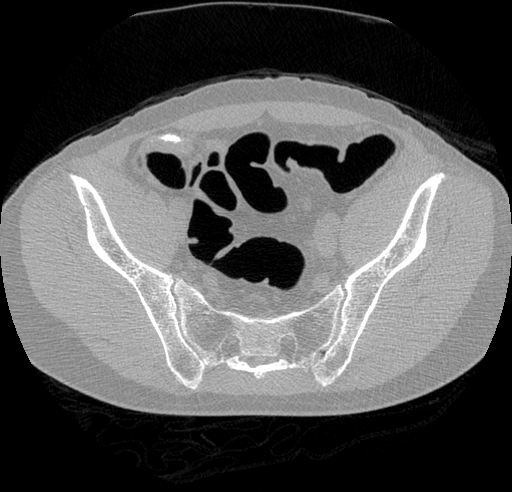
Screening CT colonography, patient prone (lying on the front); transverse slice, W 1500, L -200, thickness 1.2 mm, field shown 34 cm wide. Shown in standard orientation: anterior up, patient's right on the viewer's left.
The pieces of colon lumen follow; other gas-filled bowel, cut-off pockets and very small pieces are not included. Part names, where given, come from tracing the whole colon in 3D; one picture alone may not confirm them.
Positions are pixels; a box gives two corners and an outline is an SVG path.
Level: about 8 cm below the top of the iliac crests. The open lumen of the colon shows in 4 places.
| Part | Side | Place | Width | Content |
| --- | --- | --- | --- | --- |
| sigmoid colon | on the patient's right | outline M195 200L206 204L215 215L230 221L227 231L232 239L220 248L209 262L196 257L189 246L199 243L196 236L188 235Z | 2.1 cm | gas only |
| sigmoid colon | near the midline | outline M210 171H218L223 174L229 189L235 197L234 208L228 209L219 205L200 187L204 175Z | 1.6 cm | gas only |
| sigmoid colon near the rectum | near the midline | x1=212 y1=238 x2=303 y2=287 | 2.7 cm | filled with gas |
| sigmoid colon | on the patient's left | outline M380 135L393 144V150L361 183L342 192L334 190L324 172L315 166L301 165L289 155L284 162L286 170L275 160L278 143L296 142L308 147L336 149V161L342 163L350 145Z | 2.1 cm | no fluid |